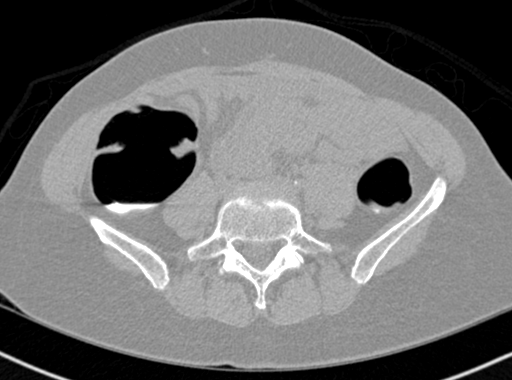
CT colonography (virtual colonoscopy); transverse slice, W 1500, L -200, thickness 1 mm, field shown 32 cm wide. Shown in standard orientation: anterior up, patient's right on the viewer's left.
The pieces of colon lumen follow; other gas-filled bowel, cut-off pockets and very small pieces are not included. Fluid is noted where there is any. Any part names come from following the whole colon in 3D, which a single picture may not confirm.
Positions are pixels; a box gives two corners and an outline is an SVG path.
The fluid lies against the posterior wall of the bowel, so the patient is supine (face up).
Level: about 1 cm below the top of the iliac crests. The open lumen of the colon shows in 2 places.
1. Cecum near the ascending colon, on the patient's right: x1=93 y1=107 x2=196 y2=213; 4.0 cm wide; about 5% fluid, tagged bright, near 680 HU, up to 8 mm deep, fluid at x1=105 y1=201 x2=156 y2=213.
2. Junction of the sigmoid and descending colon, on the patient's left: x1=358 y1=159 x2=410 y2=205; 2.6 cm wide.